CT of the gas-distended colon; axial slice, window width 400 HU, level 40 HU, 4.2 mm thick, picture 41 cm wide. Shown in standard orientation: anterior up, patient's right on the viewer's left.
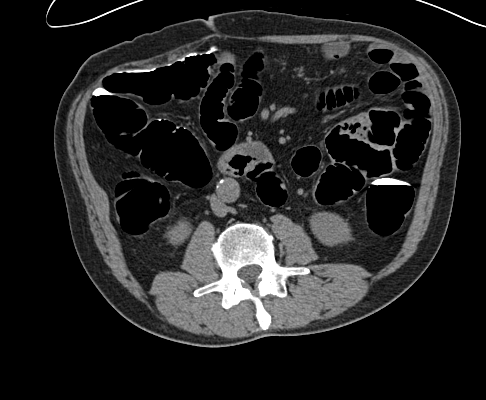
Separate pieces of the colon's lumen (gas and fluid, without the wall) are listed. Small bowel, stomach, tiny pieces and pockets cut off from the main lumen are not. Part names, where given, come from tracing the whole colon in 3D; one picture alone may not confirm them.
Pixels: a box is [left, top, right, bottom], an outline [x, y, x, y, ...], a point [x, y].
Position: prone (face down), as the fluid layers on the front side.
The slice lies about 5 cm above the iliac crests. The open lumen of the colon shows in 6 places.
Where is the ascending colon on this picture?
On the patient's right, [117, 180, 141, 193], 0.6 cm wide, filled with gas; on the patient's right, outline [155, 183, 163, 187, 167, 194, 166, 196, 158, 192, 156, 195, 158, 215, 148, 221, 131, 221, 124, 218, 119, 212, 118, 206, 120, 201, 139, 187, 147, 184, 153, 185], 2.7 cm wide, gas only; on the patient's right, [122, 223, 141, 232], 0.5 cm wide, filled with gas.
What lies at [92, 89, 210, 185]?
Transverse colon near the hepatic flexure, 3.4 cm wide, under 5% fluid, tagged (1180 HU), up to 8 mm deep, fluid at [93, 89, 109, 98].
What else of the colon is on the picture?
Transverse colon, on the patient's right, outline [206, 52, 212, 57, 209, 59, 214, 61, 205, 67, 205, 84, 199, 85, 194, 94, 177, 96, 173, 91, 168, 98, 151, 102, 142, 94, 132, 90, 113, 91, 104, 83, 104, 79, 110, 77, 114, 71, 152, 69, 153, 72, 178, 62, 186, 72, 189, 55], 2.5 cm wide, a little fluid, tagged (340 HU), up to 4 mm deep, fluid at [129, 69, 141, 73].
Descending colon, on the patient's left, [367, 179, 413, 233], 3.2 cm wide, 10% of it is fluid, tagged (1250 HU), up to 7 mm deep, fluid at [374, 179, 406, 186].
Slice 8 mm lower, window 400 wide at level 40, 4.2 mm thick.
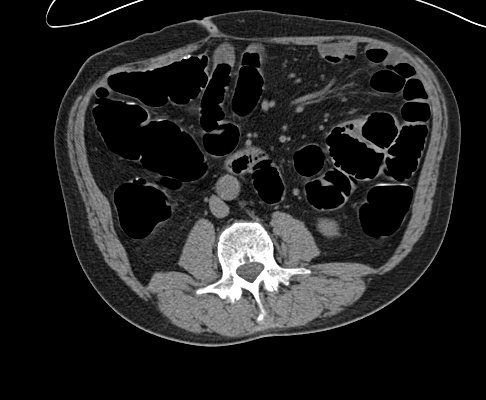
The open lumen of the colon shows in 4 places.
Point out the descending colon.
On the patient's left, [361, 184, 410, 233], 2.9 cm wide, gas only.
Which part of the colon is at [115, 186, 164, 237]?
Ascending colon, 3.3 cm wide, filled with gas.
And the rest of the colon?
Transverse colon near the hepatic flexure, on the patient's right, outline [103, 100, 142, 110, 145, 117, 133, 126, 135, 129, 146, 128, 152, 122, 172, 123, 201, 155, 197, 167, 203, 166, 203, 172, 196, 178, 183, 180, 147, 167, 140, 151, 132, 158, 113, 150, 98, 127, 94, 113], 3.6 cm wide, no fluid.
Transverse colon, on the patient's right, outline [204, 57, 205, 64, 201, 70, 206, 77, 204, 85, 200, 84, 196, 94, 185, 102, 175, 101, 168, 93, 163, 103, 149, 104, 136, 95, 114, 88, 110, 81, 114, 72, 124, 65, 131, 65, 145, 73, 181, 63, 183, 59, 185, 63, 191, 58, 202, 63], 3.0 cm wide, fluid fills about 5%, not tagged, about 20 HU, up to 9 mm deep, fluid at [114, 65, 142, 75].
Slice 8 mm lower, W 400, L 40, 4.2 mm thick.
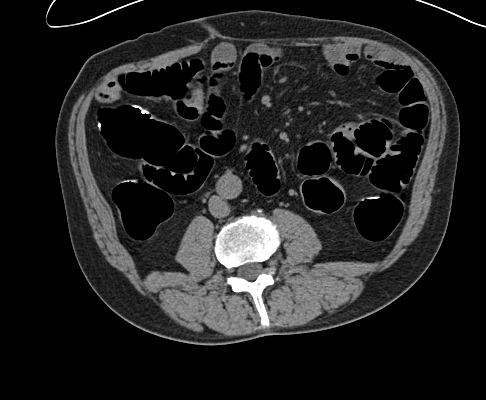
Colon lumen: 5 pieces.
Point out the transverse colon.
On the patient's right, outline [124, 107, 137, 109, 142, 115, 148, 114, 148, 120, 171, 127, 181, 136, 182, 143, 161, 163, 142, 155, 135, 157, 121, 154, 112, 148, 102, 133, 100, 114, 103, 110, 116, 112], 3.7 cm wide, gas, with bright residue at its wall; on the patient's right, outline [192, 64, 198, 64, 198, 69, 182, 82, 181, 91, 176, 95, 173, 95, 169, 91, 138, 93, 128, 88, 127, 76, 129, 74, 140, 75, 149, 73, 149, 78, 152, 79, 154, 72, 160, 75, 162, 73, 161, 70, 166, 73, 167, 68, 171, 69, 173, 66, 178, 65, 179, 72, 182, 73, 184, 71, 183, 65, 190, 70], 1.8 cm wide, gas-filled, no fluid; on the patient's right, outline [186, 146, 188, 146, 194, 156, 194, 161, 190, 168, 179, 171, 168, 166, 168, 163], 1.5 cm wide, gas-filled, no fluid.
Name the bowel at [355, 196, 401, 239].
Descending colon, 3.1 cm wide, gas-filled; some tagged residue lies along the wall.
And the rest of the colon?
Ascending colon, on the patient's right, [113, 183, 172, 238], 3.5 cm wide, gas-filled, no fluid.